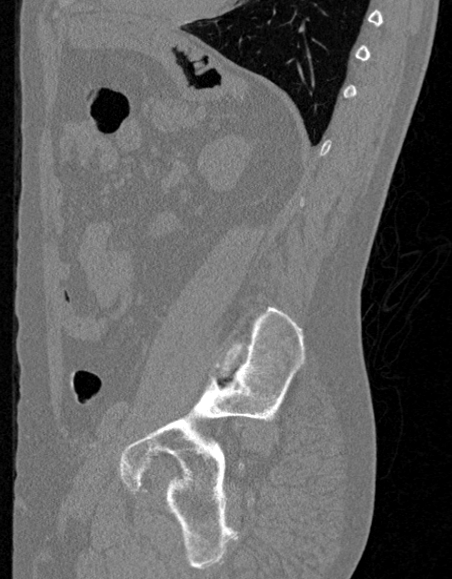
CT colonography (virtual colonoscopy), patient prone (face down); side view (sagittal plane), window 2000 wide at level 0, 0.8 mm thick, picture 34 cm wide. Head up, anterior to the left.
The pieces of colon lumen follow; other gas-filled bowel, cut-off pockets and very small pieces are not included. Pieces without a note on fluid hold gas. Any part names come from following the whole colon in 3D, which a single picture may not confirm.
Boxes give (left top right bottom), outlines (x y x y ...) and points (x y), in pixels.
The plane lies 6 cm left of the midline. 2 separate pieces of colon lumen.
Colonic loop at (71 371 100 401): 1.8 cm wide, 5% of it is fluid, tagged (370 HU), up to 4 mm deep, fluid at (71 373 75 385). Colonic loop at (91 88 128 132): 2.5 cm wide.